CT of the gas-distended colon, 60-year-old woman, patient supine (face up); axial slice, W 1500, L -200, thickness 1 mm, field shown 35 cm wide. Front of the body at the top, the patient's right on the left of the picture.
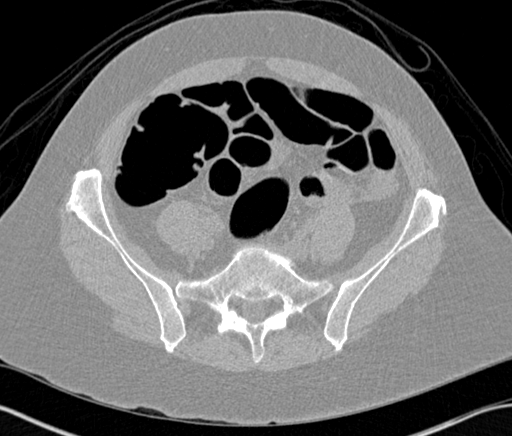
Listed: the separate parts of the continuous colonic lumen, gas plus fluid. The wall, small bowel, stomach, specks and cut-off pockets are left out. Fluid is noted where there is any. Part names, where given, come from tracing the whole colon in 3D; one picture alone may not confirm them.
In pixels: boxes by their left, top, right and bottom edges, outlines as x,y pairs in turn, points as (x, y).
Level: about 3 cm below the top of the iliac crests. Colon lumen: 2 pieces.
Ascending colon, on the patient's right, at outline (168,94,180,99,181,108,198,105,220,118,227,129,226,142,207,159,203,143,192,153,193,158,202,162,201,166,196,161,191,165,196,172,194,177,175,188,166,188,165,194,152,202,132,205,116,188,116,178,122,174,123,151,133,127,138,132,145,130,138,122,141,113,158,97): 4.3 cm wide. Sigmoid colon, near the midline, at (l=230, t=178, r=288, b=237): 3.0 cm wide.